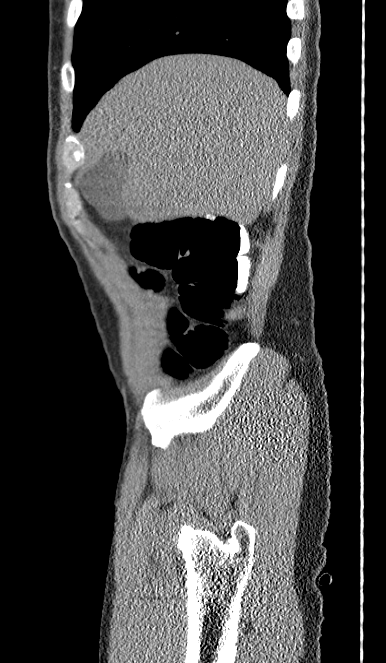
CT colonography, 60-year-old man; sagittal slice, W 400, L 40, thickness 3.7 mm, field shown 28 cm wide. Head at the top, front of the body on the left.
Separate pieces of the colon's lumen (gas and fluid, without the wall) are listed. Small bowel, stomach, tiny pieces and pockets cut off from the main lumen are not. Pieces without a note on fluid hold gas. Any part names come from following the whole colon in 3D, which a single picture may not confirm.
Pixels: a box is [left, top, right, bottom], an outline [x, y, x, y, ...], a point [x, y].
Position: supine, as the fluid layers on the posterior side.
The plane lies 11 cm right of the midline. 5 separate pieces of colon lumen.
| Part | Place | Width | Content |
| --- | --- | --- | --- |
| ascending colon | [132, 220, 248, 305] | 3.9 cm | about 10% fluid, contrast-tagged, about 980 HU, up to 12 mm deep, fluid at [232, 224, 248, 292] |
| cecum | [166, 355, 186, 374] | 1.2 cm | gas |
| cecum | [176, 316, 185, 331] | 0.6 cm | gas |
| cecum near the ascending colon | outline [200, 328, 214, 328, 221, 331, 225, 344, 220, 348, 220, 354, 218, 356, 215, 356, 211, 361, 203, 365, 196, 365, 192, 364, 188, 358, 190, 353, 186, 350, 184, 345, 184, 343, 187, 342, 182, 339, 187, 340, 190, 333, 195, 334] | 2.2 cm | gas |
| ascending colon | outline [183, 299, 192, 301, 195, 304, 218, 311, 215, 314, 195, 316, 190, 314, 186, 310] | 0.9 cm | gas |